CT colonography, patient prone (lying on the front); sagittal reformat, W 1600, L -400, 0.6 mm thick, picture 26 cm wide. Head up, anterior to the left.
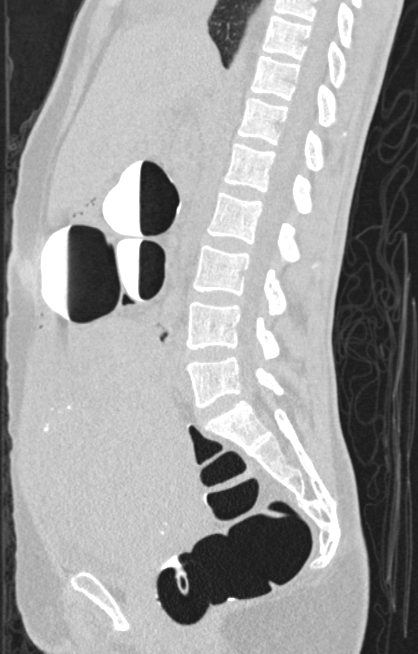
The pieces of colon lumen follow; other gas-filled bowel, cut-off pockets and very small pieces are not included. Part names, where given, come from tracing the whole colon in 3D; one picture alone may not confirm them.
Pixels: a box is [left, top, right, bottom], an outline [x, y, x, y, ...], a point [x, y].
The plane lies in the midline. Colon lumen: 6 pieces.
Loop of colon at [41, 226, 164, 321]: 4.9 cm wide, 40% of it is fluid, tagged (930 HU), up to 20 mm deep, fluid at [41, 227, 72, 318] and [114, 240, 142, 299]. Loop of colon at [103, 161, 178, 235]: 4.0 cm wide, 50% of it is fluid, contrast-tagged, about 860 HU, up to 25 mm deep, fluid at [103, 161, 143, 235]. Loop of colon at outline [273, 503, 287, 505, 308, 527, 310, 550, 298, 571, 282, 584, 268, 580, 270, 590, 258, 596, 229, 596, 222, 602, 210, 601, 195, 622, 180, 623, 172, 618, 159, 599, 160, 574, 172, 568, 177, 589, 185, 597, 190, 586, 185, 563, 164, 566, 167, 561, 174, 555, 190, 553, 210, 535, 227, 537, 231, 527, 247, 518, 258, 514, 269, 518, 289, 515, 270, 508]: 4.0 cm wide, under 5% fluid, tagged (830 HU), up to 10 mm deep, fluid at [164, 555, 179, 566]. Loop of colon at outline [191, 426, 196, 429, 204, 439, 213, 441, 214, 443, 217, 443, 221, 446, 219, 451, 205, 458, 199, 464, 196, 457, 194, 441, 189, 428]: 1.1 cm wide, gas only. Loop of colon at outline [228, 452, 237, 454, 244, 463, 245, 468, 242, 472, 224, 479, 221, 482, 216, 482, 213, 485, 206, 485, 202, 481, 202, 470]: 1.4 cm wide, no fluid. Loop of colon at outline [250, 479, 256, 480, 257, 484, 255, 500, 251, 507, 230, 519, 220, 519, 216, 516, 214, 509, 208, 502, 208, 495, 210, 493, 229, 490]: 1.7 cm wide, gas-filled, no fluid.